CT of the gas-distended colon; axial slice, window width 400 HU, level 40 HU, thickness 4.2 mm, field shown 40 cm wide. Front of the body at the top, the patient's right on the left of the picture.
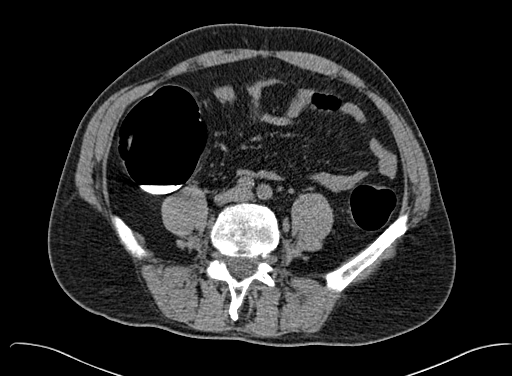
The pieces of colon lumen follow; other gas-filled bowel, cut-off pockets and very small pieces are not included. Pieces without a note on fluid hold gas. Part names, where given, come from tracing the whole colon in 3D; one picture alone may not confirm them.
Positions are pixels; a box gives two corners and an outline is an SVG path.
Patient supine (lying on the back): fluid settles along the posterior wall.
Level: about 1 cm below the top of the iliac crests. The open lumen of the colon shows in 2 places.
| Part | Side | Place | Width | Content |
| --- | --- | --- | --- | --- |
| cecum | on the patient's right | x1=122 y1=87 x2=197 y2=193 | 4.9 cm | fluid fills about 5%, contrast-tagged, about 1160 HU, up to 9 mm deep, fluid at x1=140 y1=183 x2=180 y2=193 |
| sigmoid-descending junction | on the patient's left | x1=352 y1=187 x2=394 y2=228 | 2.8 cm | gas |